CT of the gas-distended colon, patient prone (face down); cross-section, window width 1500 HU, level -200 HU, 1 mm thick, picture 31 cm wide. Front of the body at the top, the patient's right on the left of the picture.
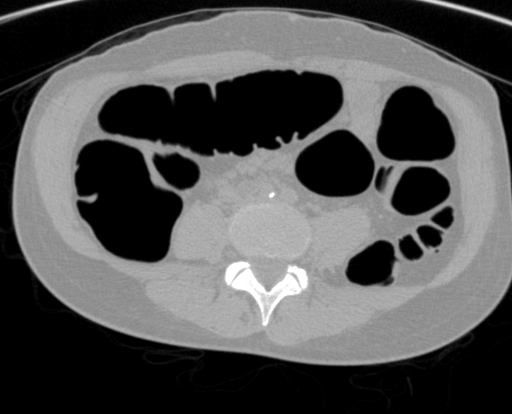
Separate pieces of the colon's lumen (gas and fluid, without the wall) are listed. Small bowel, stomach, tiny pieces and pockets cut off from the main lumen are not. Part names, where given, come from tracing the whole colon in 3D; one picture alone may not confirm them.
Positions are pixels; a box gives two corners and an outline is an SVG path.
The slice lies about 2 cm above the iliac crests. The open lumen of the colon shows in 10 places.
| Part | Side | Place | Width | Content |
| --- | --- | --- | --- | --- |
| ascending colon | on the patient's right | x1=76 y1=141 x2=181 y2=261 | 4.6 cm | filled with gas |
| transverse colon | across the midline | x1=99 y1=71 x2=341 y2=154 | 4.1 cm | gas only |
| ascending colon near the cecum | on the patient's right | x1=154 y1=154 x2=198 y2=188 | 1.7 cm | gas-filled, no fluid |
| sigmoid colon | on the patient's left | x1=296 y1=131 x2=373 y2=195 | 3.7 cm | gas only |
| descending colon | on the patient's left | x1=347 y1=241 x2=394 y2=284 | 2.1 cm | gas-filled, no fluid |
| transverse colon | on the patient's left | x1=378 y1=87 x2=453 y2=159 | 3.7 cm | no fluid |
| sigmoid colon | on the patient's left | x1=392 y1=168 x2=448 y2=214 | 2.6 cm | no fluid |
| descending colon | on the patient's left | x1=400 y1=236 x2=421 y2=258 | 0.9 cm | gas-filled, no fluid |
| descending colon | on the patient's left | x1=418 y1=226 x2=440 y2=245 | 1.0 cm | filled with gas |
| descending colon | on the patient's left | x1=433 y1=208 x2=452 y2=227 | 0.9 cm | gas only |